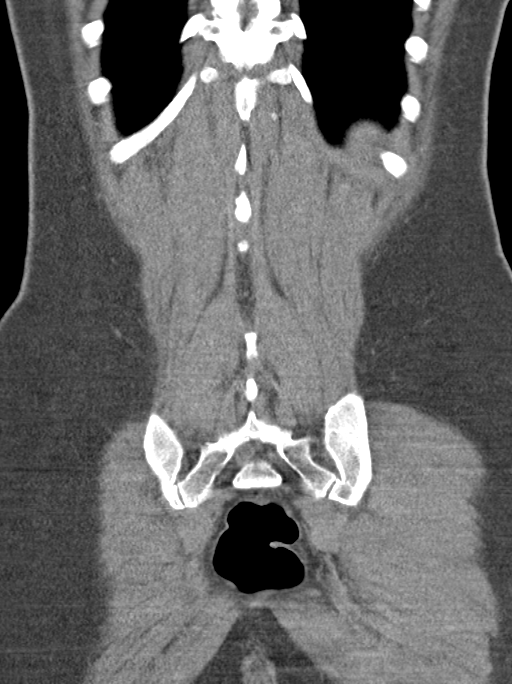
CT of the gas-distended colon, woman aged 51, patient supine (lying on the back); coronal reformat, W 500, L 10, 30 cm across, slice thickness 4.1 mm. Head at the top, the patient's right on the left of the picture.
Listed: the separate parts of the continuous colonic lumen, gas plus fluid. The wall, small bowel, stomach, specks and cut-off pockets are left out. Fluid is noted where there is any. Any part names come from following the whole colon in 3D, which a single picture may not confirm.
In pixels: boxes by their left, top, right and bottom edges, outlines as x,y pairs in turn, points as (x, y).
Colon lumen: one piece.
Rectum near the sigmoid colon, near the midline, at (l=215, t=504, r=301, b=589): 3.1 cm wide.